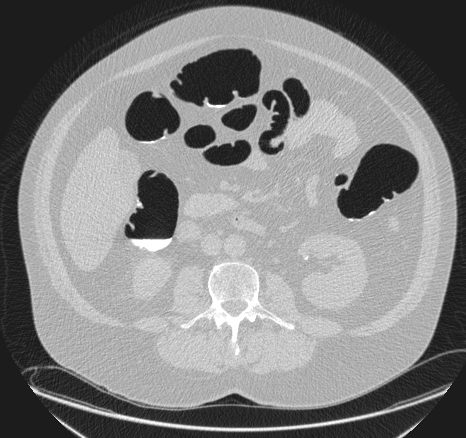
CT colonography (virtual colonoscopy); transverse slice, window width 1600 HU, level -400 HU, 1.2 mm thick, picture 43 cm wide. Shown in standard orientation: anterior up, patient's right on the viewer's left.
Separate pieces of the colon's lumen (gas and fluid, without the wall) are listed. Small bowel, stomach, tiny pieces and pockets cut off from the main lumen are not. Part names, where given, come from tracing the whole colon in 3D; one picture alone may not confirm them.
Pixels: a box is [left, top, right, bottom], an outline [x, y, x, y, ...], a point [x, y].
Patient supine (lying on the back): fluid settles along the posterior wall.
The slice lies about 4 cm above the iliac crests. The open lumen of the colon shows in 5 places.
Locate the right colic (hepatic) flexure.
On the patient's right, [125, 171, 177, 251], 3.6 cm wide, 15% of it is fluid, tagged (1220 HU), up to 14 mm deep, fluid at [131, 237, 170, 251].
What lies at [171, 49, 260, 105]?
Transverse colon, 4.0 cm wide, gas-filled; some tagged residue lies along the wall.
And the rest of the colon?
Transverse colon, on the patient's right, [126, 92, 179, 140], 3.7 cm wide, gas, with bright residue at its wall.
Descending colon, on the patient's left, [335, 175, 346, 184], 0.7 cm wide, gas-filled, no fluid.
Descending colon, on the patient's left, outline [381, 144, 396, 146, 410, 153, 417, 165, 415, 177, 404, 190, 392, 190, 390, 198, 382, 196, 382, 202, 375, 209, 361, 217, 348, 217, 338, 206, 340, 192, 349, 189, 367, 152], 4.4 cm wide, gas, with bright residue at its wall.